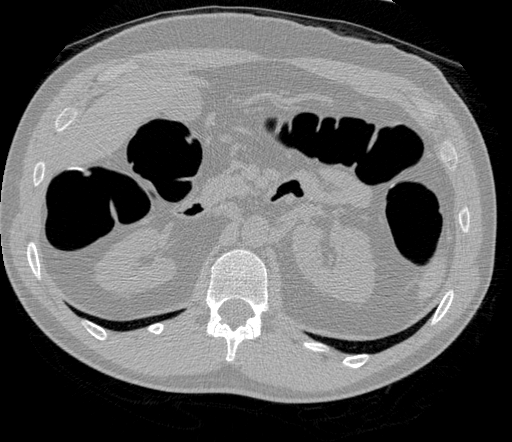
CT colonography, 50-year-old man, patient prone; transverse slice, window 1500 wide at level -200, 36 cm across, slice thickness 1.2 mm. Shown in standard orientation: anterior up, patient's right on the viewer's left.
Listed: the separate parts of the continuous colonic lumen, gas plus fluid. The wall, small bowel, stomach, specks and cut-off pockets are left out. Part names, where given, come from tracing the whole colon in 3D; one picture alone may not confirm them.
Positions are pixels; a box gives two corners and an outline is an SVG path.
Height: about 11 cm above the top of the iliac crests. Colon lumen: 4 pieces.
1. Hepatic flexure running into the ascending colon, on the patient's right: x1=46 y1=167 x2=149 y2=250; 4.3 cm wide; gas-filled; some tagged residue lies along the wall.
2. Transverse colon, on the patient's right: x1=127 y1=120 x2=201 y2=201; 4.0 cm wide; filled with gas.
3. Transverse colon, on the patient's left: outline M302 113L317 117L316 132L326 118L335 121V130L342 118L372 124L366 153L381 129L402 125L420 139L421 155L388 180L368 184L356 174V161L350 165L327 163L282 142L283 126L286 124L289 134L294 118Z; 2.9 cm wide; filled with gas.
4. Descending colon, on the patient's left: x1=386 y1=182 x2=441 y2=264; 3.6 cm wide; no fluid.